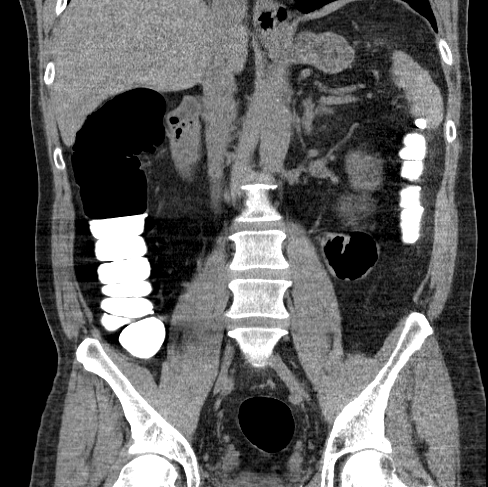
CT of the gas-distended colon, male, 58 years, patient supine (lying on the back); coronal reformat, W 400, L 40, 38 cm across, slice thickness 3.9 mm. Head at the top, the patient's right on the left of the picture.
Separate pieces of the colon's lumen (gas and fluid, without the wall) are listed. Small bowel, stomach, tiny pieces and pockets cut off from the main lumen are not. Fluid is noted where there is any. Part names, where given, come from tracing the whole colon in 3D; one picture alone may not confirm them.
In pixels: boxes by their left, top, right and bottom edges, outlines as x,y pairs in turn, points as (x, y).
6 separate pieces of colon lumen.
| Part | Side | Place | Width | Content |
| --- | --- | --- | --- | --- |
| right colic (hepatic) flexure running into the ascending colon | on the patient's right | outline (141,89,163,100,162,135,157,143,150,138,152,150,140,141,137,152,124,147,130,153,123,157,137,160,144,179,144,209,120,215,145,214,137,234,144,252,138,257,148,264,141,279,149,287,142,297,150,308,110,329,103,318,112,312,103,302,130,296,104,292,112,282,102,281,99,269,112,261,97,255,100,239,90,222,100,217,86,212,74,147,89,117) | 4.8 cm | about 35% fluid, tagged bright, near 1160 HU, fluid at (l=90, t=214, r=150, b=329) |
| cecum | on the patient's right | (l=120, t=318, r=164, b=356) | 2.8 cm | filled with fluid, tagged (2180 HU) |
| rectum | near the midline | (l=239, t=398, r=292, b=450) | 3.7 cm | gas |
| descending colon | on the patient's left | (l=401, t=135, r=423, b=159) | 1.2 cm | fluid-filled, almost no gas, contrast-tagged, about 1400 HU |
| descending colon | on the patient's left | (l=402, t=189, r=422, b=240) | 1.3 cm | fluid-filled, almost no gas, tagged (1030 HU) |
| descending colon | on the patient's left | (l=404, t=162, r=420, b=176) | 1.1 cm | filled with fluid, contrast-tagged, about 1160 HU |